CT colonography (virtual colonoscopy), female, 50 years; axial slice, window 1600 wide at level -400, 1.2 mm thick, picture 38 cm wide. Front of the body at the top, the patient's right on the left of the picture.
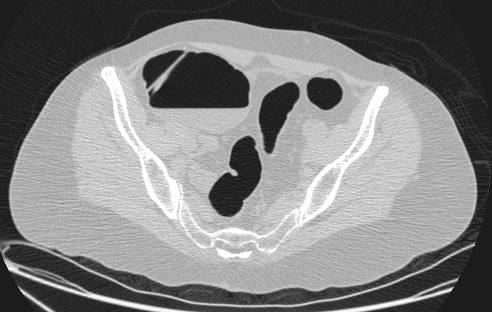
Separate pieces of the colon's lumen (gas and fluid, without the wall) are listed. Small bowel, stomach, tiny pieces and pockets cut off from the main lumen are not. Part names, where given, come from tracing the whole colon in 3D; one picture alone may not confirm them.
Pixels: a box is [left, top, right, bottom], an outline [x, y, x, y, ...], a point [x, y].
Position: supine (lying on the back), as the fluid layers on the posterior side.
Level: about 7 cm below the top of the iliac crests. 5 separate pieces of colon lumen.
1. Cecum, on the patient's right: outline [172, 51, 182, 52, 147, 87, 147, 81, 143, 74, 143, 70, 146, 63, 150, 59]; 1.4 cm wide; no fluid.
2. Cecum, on the patient's right: [149, 52, 248, 136]; 6.0 cm wide; 35% of it is fluid, not tagged, about 30 HU, up to 25 mm deep, fluid at [150, 105, 247, 136].
3. Sigmoid colon near the rectum, near the midline: outline [248, 136, 253, 140, 253, 147, 257, 152, 260, 164, 259, 178, 250, 193, 241, 201, 240, 208, 233, 214, 223, 215, 212, 204, 209, 195, 215, 183, 224, 174, 229, 173, 234, 177, 238, 175, 230, 165, 231, 153, 234, 145]; 2.5 cm wide; no fluid.
4. Sigmoid colon, near the midline: outline [286, 83, 296, 85, 298, 96, 286, 113, 285, 119, 275, 135, 273, 146, 268, 152, 265, 149, 264, 134, 259, 119, 262, 102, 267, 94]; 2.1 cm wide; gas-filled, no fluid.
5. Sigmoid colon, on the patient's left: [307, 78, 341, 108]; 2.3 cm wide; no fluid.